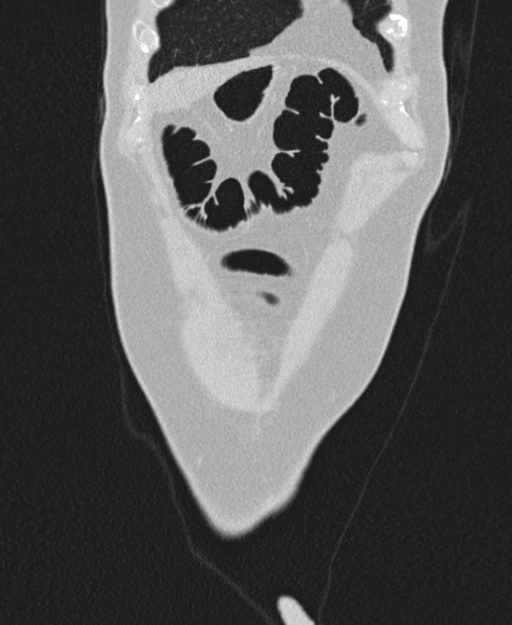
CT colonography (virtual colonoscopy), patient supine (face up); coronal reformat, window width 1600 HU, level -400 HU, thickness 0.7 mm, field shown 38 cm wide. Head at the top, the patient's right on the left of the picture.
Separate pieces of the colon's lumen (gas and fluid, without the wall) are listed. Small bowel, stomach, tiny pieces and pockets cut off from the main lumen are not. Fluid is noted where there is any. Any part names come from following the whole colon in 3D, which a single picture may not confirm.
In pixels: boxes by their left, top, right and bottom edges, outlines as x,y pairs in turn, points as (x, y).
3 separate pieces of colon lumen.
Transverse colon running into the right colic (hepatic) flexure, on the patient's right, at outline (168,126,172,127,172,135,181,128,190,129,194,133,191,139,204,142,208,148,208,155,191,164,196,166,209,159,215,165,213,177,204,181,210,183,210,186,200,202,184,205,181,203,164,154,163,135): 2.4 cm wide. Transverse colon, on the patient's right, at (l=205, t=178, r=245, b=230): 1.9 cm wide. Transverse colon, on the patient's left, at outline (329,68,351,87,357,108,350,119,337,120,340,96,331,93,330,114,318,112,332,128,327,138,314,135,326,143,321,152,327,155,315,170,315,195,282,211,261,199,258,206,249,185,256,171,280,198,287,199,284,190,294,193,272,167,278,153,294,157,301,151,282,149,274,140,282,112,300,113,286,105,292,82,311,75,322,84,319,73): 2.6 cm wide.